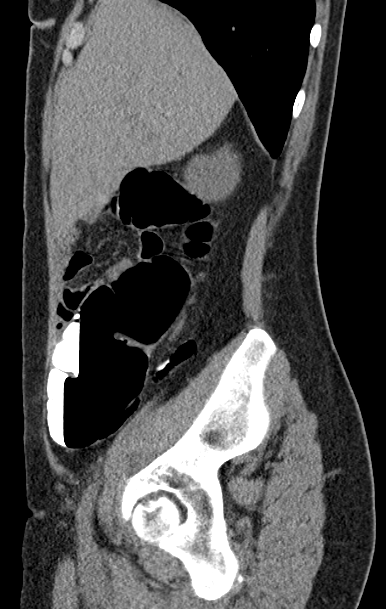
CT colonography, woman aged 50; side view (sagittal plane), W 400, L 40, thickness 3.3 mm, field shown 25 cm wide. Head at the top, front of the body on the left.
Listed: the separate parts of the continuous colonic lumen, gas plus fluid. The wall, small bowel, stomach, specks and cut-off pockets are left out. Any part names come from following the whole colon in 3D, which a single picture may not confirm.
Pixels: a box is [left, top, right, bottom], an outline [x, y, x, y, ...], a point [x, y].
Position: prone, as the fluid layers on the anterior side.
The plane lies 8 cm right of the midline. Colon lumen: 4 pieces.
1. Stretch from the ascending colon to the cecum: outline [158, 258, 174, 261, 186, 277, 187, 285, 175, 313, 154, 338, 141, 339, 121, 328, 110, 332, 116, 342, 145, 357, 140, 387, 122, 406, 117, 420, 134, 406, 133, 409, 115, 428, 90, 443, 58, 443, 48, 422, 49, 379, 79, 377, 54, 365, 53, 356, 64, 332, 78, 319, 75, 316, 83, 313, 82, 308, 93, 293, 104, 287, 118, 297, 115, 283, 141, 264, 154, 266]; 4.2 cm wide; fluid fills about 15%, tagged bright, near 970 HU, up to 20 mm deep, fluid at [53, 314, 82, 376] and [48, 376, 67, 445].
2. Hepatic flexure: outline [139, 169, 144, 171, 145, 178, 141, 185, 144, 188, 152, 184, 154, 174, 164, 174, 183, 192, 181, 204, 191, 197, 198, 206, 182, 221, 171, 221, 169, 218, 161, 224, 151, 221, 141, 226, 135, 223, 134, 215, 130, 212, 127, 218, 123, 218, 122, 185, 127, 176]; 2.5 cm wide; no fluid.
3. Ascending colon near the hepatic flexure: [188, 243, 205, 253]; 0.7 cm wide; gas-filled, no fluid.
4. Ascending colon near the hepatic flexure: [190, 225, 207, 240]; 0.9 cm wide; no fluid.